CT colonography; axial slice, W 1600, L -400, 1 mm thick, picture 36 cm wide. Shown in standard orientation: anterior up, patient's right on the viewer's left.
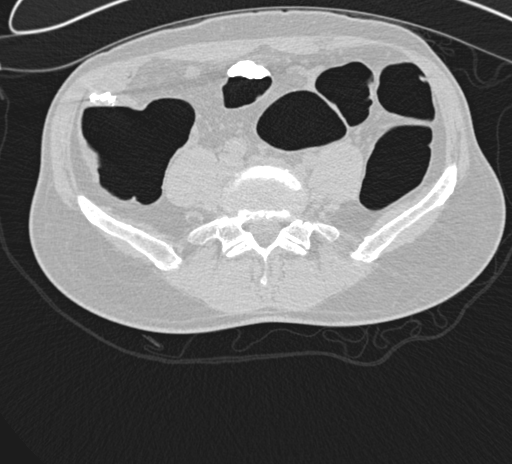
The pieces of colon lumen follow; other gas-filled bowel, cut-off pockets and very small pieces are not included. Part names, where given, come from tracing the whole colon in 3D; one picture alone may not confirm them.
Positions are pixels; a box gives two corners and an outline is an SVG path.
Position: prone, as the fluid layers on the anterior side.
The slice lies about 1 cm below the top of the iliac crests. 6 separate pieces of colon lumen.
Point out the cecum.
On the patient's right, x1=82 y1=92 x2=194 y2=203, 5.1 cm wide, about 5% fluid, contrast-tagged, about 600 HU, up to 12 mm deep, fluid at x1=84 y1=92 x2=125 y2=108.
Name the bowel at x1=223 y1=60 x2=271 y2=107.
Transverse colon, 2.6 cm wide, 35% of it is fluid, tagged bright, near 1930 HU, up to 14 mm deep, fluid at x1=228 y1=60 x2=268 y2=79.
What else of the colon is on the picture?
Sigmoid colon near the rectum, on the patient's left, x1=257 y1=91 x2=345 y2=149, 3.9 cm wide, no fluid.
Transverse colon, on the patient's left, outline M352 62L361 63L371 73L366 81L368 89L366 99L371 103L367 108L366 117L357 124L350 125L336 103L317 89L316 81L323 72Z, 2.8 cm wide, gas only.
Junction of the sigmoid and descending colon, on the patient's left, x1=360 y1=126 x2=431 y2=209, 3.9 cm wide, no fluid.
Sigmoid colon, on the patient's left, x1=377 y1=63 x2=433 y2=119, 3.0 cm wide, gas-filled, no fluid.